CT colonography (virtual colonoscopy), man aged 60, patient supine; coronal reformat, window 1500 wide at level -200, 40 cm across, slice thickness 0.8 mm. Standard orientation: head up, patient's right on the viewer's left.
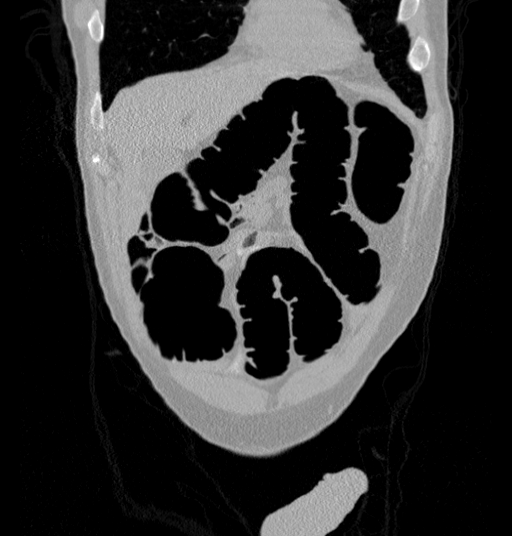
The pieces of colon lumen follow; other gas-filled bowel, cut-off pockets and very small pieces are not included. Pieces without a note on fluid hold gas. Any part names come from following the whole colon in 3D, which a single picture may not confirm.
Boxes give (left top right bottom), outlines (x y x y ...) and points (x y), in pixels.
Colon lumen: 4 pieces.
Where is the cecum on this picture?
On the patient's right, (132 246 235 360), 5.7 cm wide.
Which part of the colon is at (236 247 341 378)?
Sigmoid colon, 3.5 cm wide.
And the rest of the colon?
Transverse colon, across the midline, outline (313 76 326 80 347 110 343 129 349 156 339 164 344 175 337 177 346 196 329 214 348 214 367 239 357 251 377 254 377 290 367 301 351 302 294 228 290 208 298 193 291 188 296 180 290 167 298 162 294 146 306 142 298 138 305 128 299 127 296 110 286 148 266 169 257 169 261 175 254 189 233 202 208 191 230 211 227 220 214 214 228 231 224 240 213 245 170 240 153 228 151 204 162 180 178 173 192 207 207 210 187 170 190 163 204 160 207 148 220 152 214 144 220 131 238 115 244 121 243 109 262 100 272 83), 4.0 cm wide.
Splenic flexure running into the transverse colon, on the patient's left, (352 101 413 222), 4.1 cm wide.